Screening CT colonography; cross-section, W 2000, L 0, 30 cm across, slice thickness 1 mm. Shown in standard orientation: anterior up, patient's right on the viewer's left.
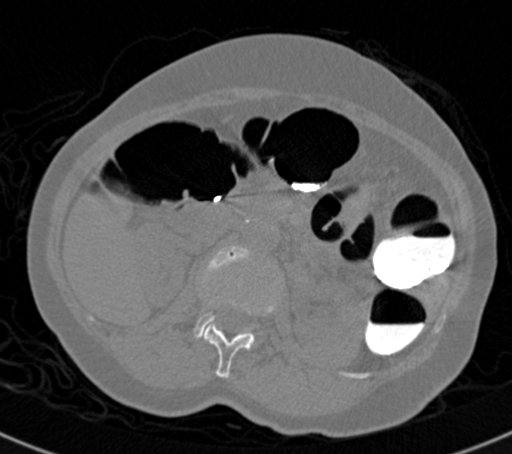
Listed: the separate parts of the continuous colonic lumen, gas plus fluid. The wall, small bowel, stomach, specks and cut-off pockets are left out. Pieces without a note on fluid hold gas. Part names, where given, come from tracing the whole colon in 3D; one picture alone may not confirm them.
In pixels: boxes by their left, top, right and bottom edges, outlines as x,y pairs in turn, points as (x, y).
Position: supine (face up), as the fluid layers on the posterior side.
The slice lies about 11 cm above the iliac crests. The open lumen of the colon shows in 5 places.
1. Transverse colon running into the right colic (hepatic) flexure, on the patient's right: (l=103, t=123, r=247, b=200); 4.2 cm wide.
2. Transverse colon, on the patient's left: outline (304,109,324,109,342,116,353,125,358,139,351,156,333,168,318,189,309,191,293,188,278,173,276,157,268,155,263,163,243,137,249,121,266,120,258,144,261,148,275,122,278,125); 4.0 cm wide; about 5% fluid, contrast-tagged, about 1920 HU, up to 6 mm deep, fluid at (l=290, t=181, r=322, b=191).
3. Descending colon, on the patient's left: (l=370, t=289, r=424, b=353); 3.0 cm wide; fluid fills about 50%, tagged (1120 HU), up to 19 mm deep, fluid at (l=370, t=321, r=423, b=353).
4. Transverse colon, on the patient's left: (l=392, t=195, r=436, b=225); 1.5 cm wide.
5. Transverse colon, on the patient's left: (l=414, t=223, r=451, b=283); 2.1 cm wide; fluid fills about 85%, tagged bright, near 1520 HU, up to 29 mm deep, fluid at (l=416, t=234, r=451, b=283).